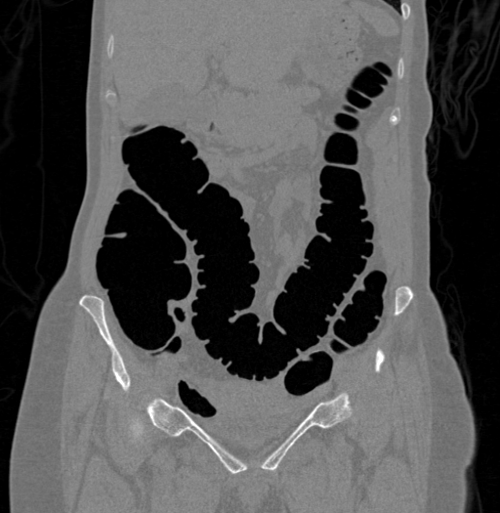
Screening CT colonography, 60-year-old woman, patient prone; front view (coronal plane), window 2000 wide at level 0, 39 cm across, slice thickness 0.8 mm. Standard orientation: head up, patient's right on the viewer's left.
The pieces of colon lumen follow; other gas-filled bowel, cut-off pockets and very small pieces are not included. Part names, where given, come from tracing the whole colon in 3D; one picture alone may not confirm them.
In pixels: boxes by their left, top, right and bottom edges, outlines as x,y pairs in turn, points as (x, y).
Colon lumen: 10 pieces.
1. Cecum, on the patient's right: outline (129,189,145,198,178,234,185,253,182,259,172,262,183,263,190,274,187,294,166,301,173,333,163,345,152,349,136,344,125,333,96,266,104,238,127,236,126,231,105,230,114,206,120,203,118,197); 5.5 cm wide; gas-filled, no fluid.
2. Transverse colon, across the midline: outline (160,126,182,133,179,141,196,149,191,159,201,160,208,173,196,193,213,183,241,207,253,252,247,262,258,276,249,285,250,304,235,308,227,321,254,314,259,345,267,323,287,334,274,316,276,300,287,292,292,273,311,267,305,253,312,240,332,240,316,225,322,204,333,202,321,195,322,170,344,168,359,176,364,200,358,207,366,211,360,221,372,225,371,238,364,239,371,253,360,255,362,270,352,273,349,289,331,304,334,313,325,314,326,332,305,349,296,347,297,355,270,378,232,374,227,369,232,360,223,364,222,356,212,356,205,346,210,340,195,332,192,318,198,312,192,303,207,286,198,280,205,255,195,252,198,240,190,240,188,230,137,184,123,159,127,138); 4.7 cm wide; gas-filled, no fluid.
3. Sigmoid colon, on the patient's left: (l=285, t=352, r=331, b=394); 2.3 cm wide; filled with gas.
4. Transverse colon, on the patient's left: (l=325, t=133, r=356, b=164); 2.3 cm wide; filled with gas.
5. Sigmoid colon, on the patient's left: (l=332, t=340, r=346, b=351); 0.7 cm wide; gas-filled, no fluid.
6. Sigmoid colon near the descending colon, on the patient's left: outline (373,271,380,271,385,276,380,295,381,313,373,316,378,322,371,331,366,333,364,340,351,345,335,334,334,326,338,319,346,321,342,312,347,305,353,303,352,298,356,292,366,290,364,280); 2.2 cm wide; no fluid.
7. Transverse colon, on the patient's left: (l=336, t=114, r=357, b=129); 1.1 cm wide; gas only.
8. Transverse colon near the left colic (splenic) flexure, on the patient's left: outline (349,90,356,92,362,97,368,99,370,102,365,107,357,107,347,98); 0.9 cm wide; gas-filled, no fluid.
9. Transverse colon near the left colic (splenic) flexure, on the patient's left: outline (366,68,375,70,386,81,385,83,379,84,382,90,372,96,353,87,353,83,356,77); 1.7 cm wide; gas only.
10. Left colic (splenic) flexure running into the transverse colon, on the patient's left: (l=374, t=62, r=390, b=75); 0.7 cm wide; gas-filled, no fluid.